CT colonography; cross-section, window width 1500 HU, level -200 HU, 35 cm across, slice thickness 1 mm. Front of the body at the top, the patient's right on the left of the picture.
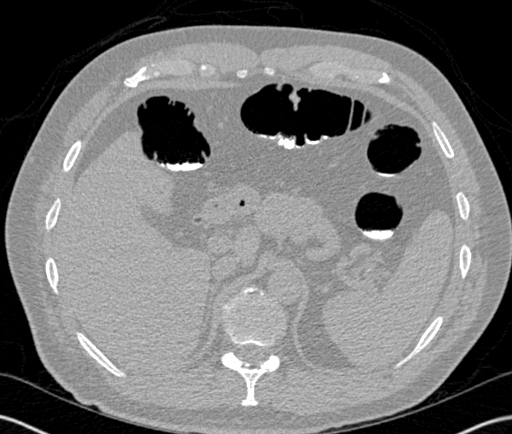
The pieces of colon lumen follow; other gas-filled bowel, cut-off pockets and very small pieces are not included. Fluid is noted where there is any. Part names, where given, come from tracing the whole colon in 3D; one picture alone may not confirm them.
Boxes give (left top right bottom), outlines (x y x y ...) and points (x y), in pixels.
Patient supine (face up): fluid settles along the posterior wall.
The slice lies about 19 cm above the iliac crests. Colon lumen: 5 pieces.
1. Transverse colon, on the patient's right: (138 97 209 170); 3.3 cm wide; 10% of it is fluid, tagged bright, near 980 HU, up to 8 mm deep, fluid at (161 160 201 170).
2. Transverse colon, on the patient's left: (241 84 350 148); 3.2 cm wide; 5% of it is fluid, tagged bright, near 580 HU, fluid at (259 131 299 148).
3. Transverse colon, on the patient's left: (351 101 363 129); 0.7 cm wide.
4. Descending colon near the splenic flexure, on the patient's left: (356 193 401 239); 2.9 cm wide; fluid fills about 15%, contrast-tagged, about 900 HU, up to 8 mm deep, fluid at (363 228 392 239).
5. Splenic flexure, on the patient's left: (368 125 420 172); 2.8 cm wide; gas, with bright residue at its wall.